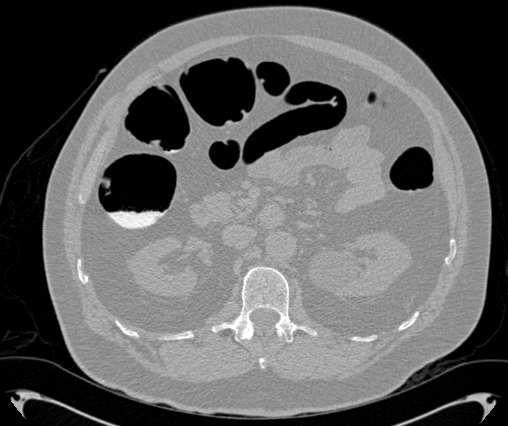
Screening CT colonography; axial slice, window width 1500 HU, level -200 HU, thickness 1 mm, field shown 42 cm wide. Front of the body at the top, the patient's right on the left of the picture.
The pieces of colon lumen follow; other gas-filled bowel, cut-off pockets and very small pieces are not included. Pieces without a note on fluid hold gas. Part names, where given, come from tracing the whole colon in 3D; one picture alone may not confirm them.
Boxes give (left top right bottom), outlines (x y x y ...) and points (x y), in pixels.
The fluid lies against the posterior wall of the bowel, so the patient is supine.
Height: about 9 cm above the top of the iliac crests. 4 separate pieces of colon lumen.
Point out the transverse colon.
On the patient's right, (125 86 188 150), 3.9 cm wide; on the patient's right, (180 58 254 125), 4.8 cm wide.
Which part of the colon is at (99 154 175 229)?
Ascending colon near the right colic (hepatic) flexure, 5.2 cm wide, about 20% fluid, tagged (440 HU), up to 17 mm deep, fluid at (108 209 164 229).
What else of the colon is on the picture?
Descending colon, on the patient's left, (390 147 432 189), 3.0 cm wide.